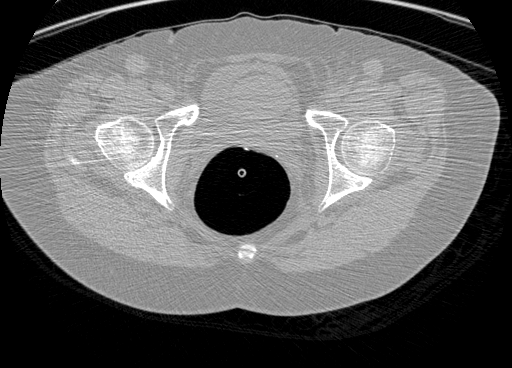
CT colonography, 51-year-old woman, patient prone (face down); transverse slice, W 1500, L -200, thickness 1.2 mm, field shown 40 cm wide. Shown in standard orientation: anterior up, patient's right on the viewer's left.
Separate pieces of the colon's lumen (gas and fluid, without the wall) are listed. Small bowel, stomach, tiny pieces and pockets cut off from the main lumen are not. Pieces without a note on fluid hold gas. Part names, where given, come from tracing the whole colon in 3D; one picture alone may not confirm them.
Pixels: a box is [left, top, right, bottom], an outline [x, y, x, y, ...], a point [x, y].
Level: about 15 cm below the top of the iliac crests. One piece of colon lumen.
Rectum, near the midline, at [194, 147, 289, 234]: 6.5 cm wide.